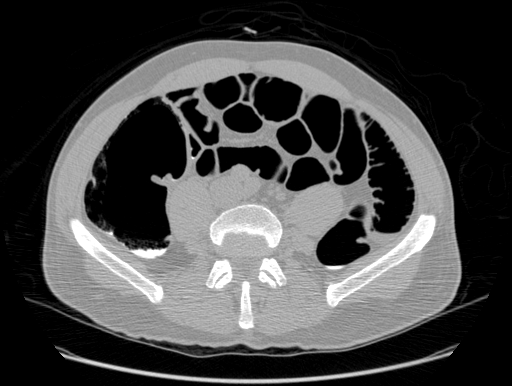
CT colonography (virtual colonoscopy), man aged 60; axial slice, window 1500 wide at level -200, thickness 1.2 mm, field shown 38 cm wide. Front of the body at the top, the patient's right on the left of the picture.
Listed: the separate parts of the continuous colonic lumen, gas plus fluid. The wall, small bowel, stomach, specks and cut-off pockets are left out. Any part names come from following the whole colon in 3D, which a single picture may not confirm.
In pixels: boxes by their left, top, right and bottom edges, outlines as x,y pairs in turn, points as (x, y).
The fluid lies against the posterior wall of the bowel, so the patient is supine.
The slice lies about 1 cm below the iliac crests. The open lumen of the colon shows in 3 places.
1. Cecum near the ascending colon, on the patient's right: outline (157,98,170,109,183,134,185,165,176,178,170,172,149,177,166,188,164,212,169,233,162,239,166,245,162,253,142,256,133,251,132,245,141,249,149,241,137,238,138,244,129,237,118,237,115,227,108,226,103,218,94,222,88,216,91,210,86,208,85,192,89,182,92,190,97,187,93,173,97,158,101,159,97,166,107,169,102,152,105,145,106,149,109,147,107,143,120,124,139,105); 4.7 cm wide; under 5% fluid, tagged bright, near 740 HU, up to 7 mm deep, fluid at (l=133, t=247, r=165, b=256).
2. Cecum, on the patient's right: (l=190, t=135, r=200, b=155); 0.5 cm wide; gas-filled, no fluid.
3. Junction of the sigmoid and descending colon, on the patient's left: (l=317, t=219, r=368, b=268); 2.5 cm wide; filled with gas.